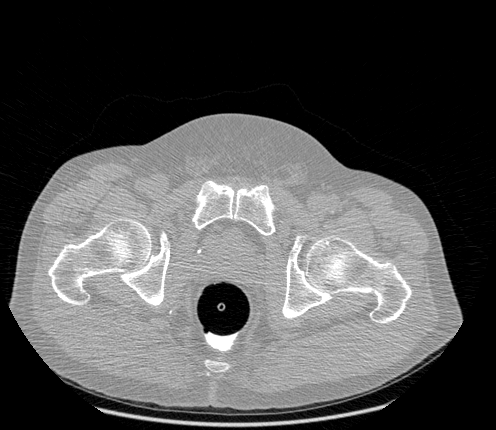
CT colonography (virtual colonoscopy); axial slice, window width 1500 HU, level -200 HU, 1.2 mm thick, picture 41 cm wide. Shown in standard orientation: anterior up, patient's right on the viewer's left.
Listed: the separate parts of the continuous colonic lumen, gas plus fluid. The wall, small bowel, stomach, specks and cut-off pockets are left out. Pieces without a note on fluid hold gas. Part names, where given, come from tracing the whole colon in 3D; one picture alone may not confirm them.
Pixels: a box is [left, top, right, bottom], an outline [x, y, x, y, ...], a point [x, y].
Patient supine: fluid settles along the back wall.
The slice lies about 16 cm below the iliac crests. Colon lumen: one piece.
1. Rectum: [198, 282, 248, 350]; 4.1 cm wide; 20% of it is fluid, tagged bright, near 780 HU, up to 17 mm deep, fluid at [204, 330, 238, 350].